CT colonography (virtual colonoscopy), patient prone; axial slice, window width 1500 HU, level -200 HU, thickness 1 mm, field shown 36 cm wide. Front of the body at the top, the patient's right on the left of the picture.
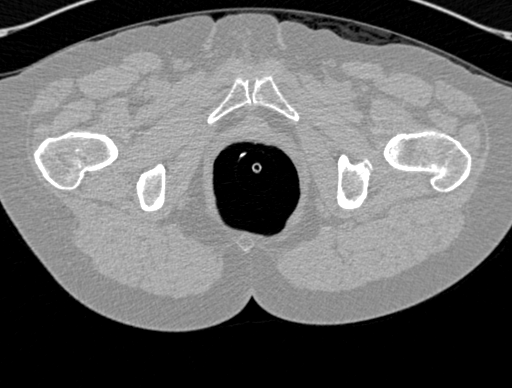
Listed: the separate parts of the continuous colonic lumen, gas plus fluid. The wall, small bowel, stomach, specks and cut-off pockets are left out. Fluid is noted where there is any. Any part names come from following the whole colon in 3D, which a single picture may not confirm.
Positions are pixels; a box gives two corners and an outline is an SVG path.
Level: about 17 cm below the iliac crests. One piece of colon lumen.
1. Rectum, near the midline: x1=213 y1=142 x2=299 y2=234; 5.9 cm wide.